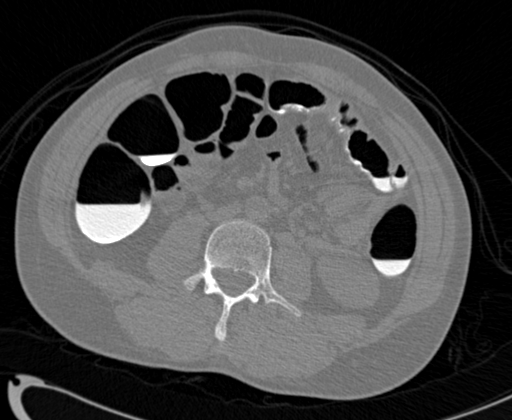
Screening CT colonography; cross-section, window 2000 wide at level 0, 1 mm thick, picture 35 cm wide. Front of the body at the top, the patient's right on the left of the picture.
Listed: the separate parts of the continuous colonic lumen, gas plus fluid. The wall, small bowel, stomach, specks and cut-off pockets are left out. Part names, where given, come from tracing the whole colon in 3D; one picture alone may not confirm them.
Boxes give (left top right bottom), outlines (x y x y ...) and points (x y), in pixels.
Patient supine: fluid settles along the back wall.
The slice lies about 1 cm above the iliac crests. The open lumen of the colon shows in 4 places.
Ascending colon, on the patient's right, at (77 145 149 243): 4.3 cm wide, fluid fills about 40%, tagged (900 HU), up to 29 mm deep, fluid at (77 201 141 243). Transverse colon, on the patient's right, at outline (147 95 154 95 160 100 178 139 174 155 155 165 144 163 139 154 129 151 119 141 108 136 109 129 119 115): 3.7 cm wide, fluid fills about 10%, tagged bright, near 2300 HU, up to 10 mm deep, fluid at (140 152 174 165). Transverse colon, on the patient's right, at (165 72 230 140): 3.3 cm wide, gas-filled, no fluid. Descending colon, on the patient's left, at (371 205 415 276): 2.9 cm wide, about 20% fluid, tagged bright, near 910 HU, up to 14 mm deep, fluid at (373 257 410 276).